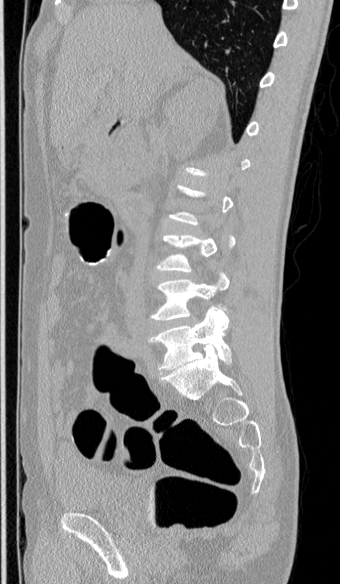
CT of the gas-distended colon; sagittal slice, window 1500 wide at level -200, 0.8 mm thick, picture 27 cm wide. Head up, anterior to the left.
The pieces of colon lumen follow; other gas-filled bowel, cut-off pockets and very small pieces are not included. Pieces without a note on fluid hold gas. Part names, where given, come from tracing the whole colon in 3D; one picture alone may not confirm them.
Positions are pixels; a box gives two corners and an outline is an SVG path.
Position: prone (lying on the front), as the fluid layers on the front side.
The plane lies 2 cm right of the midline. Colon lumen: 7 pieces.
Transverse colon at x1=64 y1=203 x2=113 y2=261: 3.4 cm wide, fluid fills about 5%, up to 5 mm deep, fluid at x1=64 y1=212 x2=69 y2=230. Sigmoid colon at x1=73 y1=410 x2=105 y2=458: 2.3 cm wide. Sigmoid colon near the rectum at outline M100 346L107 347L117 356L134 364L133 372L144 378L159 404V408L150 416L137 420L120 412L111 404L110 392L96 387L93 364Z: 3.1 cm wide. Sigmoid colon at x1=103 y1=432 x2=115 y2=460: 0.7 cm wide. Sigmoid colon at x1=124 y1=427 x2=155 y2=468: 2.0 cm wide. Rectum at x1=148 y1=476 x2=236 y2=527: 3.5 cm wide, about 5% fluid, contrast-tagged, about 230 HU, up to 7 mm deep, fluid at x1=148 y1=505 x2=156 y2=524. Rectum near the sigmoid colon at outline M166 411L176 413L170 427L189 419L226 451L239 471V480L235 484L216 482L207 476L165 463L159 442L165 430H155L154 422Z: 3.6 cm wide.